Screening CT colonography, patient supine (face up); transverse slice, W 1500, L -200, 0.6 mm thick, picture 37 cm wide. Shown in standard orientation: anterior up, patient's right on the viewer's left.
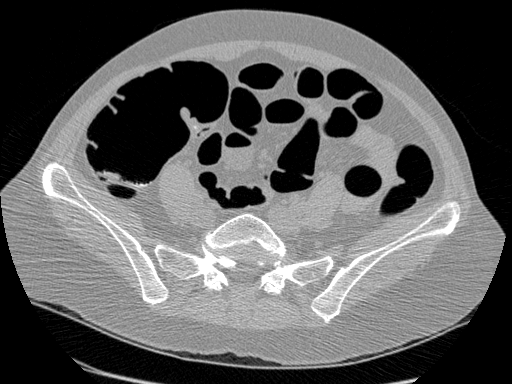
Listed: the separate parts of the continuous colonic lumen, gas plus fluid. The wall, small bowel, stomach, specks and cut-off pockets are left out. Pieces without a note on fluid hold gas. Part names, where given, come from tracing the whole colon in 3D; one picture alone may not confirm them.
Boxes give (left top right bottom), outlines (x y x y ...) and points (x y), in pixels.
The slice lies about 3 cm below the iliac crests. The open lumen of the colon shows in 3 places.
1. Cecum near the ascending colon, on the patient's right: outline (186 61 209 64 224 75 227 97 220 115 201 122 183 105 178 113 189 132 187 140 148 182 133 181 105 168 95 170 87 148 99 147 88 137 88 129 97 115 106 106 114 115 118 112 110 101 113 97 123 101 126 97 118 90 131 80 159 68 172 73 172 63); 5.0 cm wide.
2. Ascending colon, on the patient's right: (109 186 133 197); 0.7 cm wide.
3. Sigmoid-descending junction, on the patient's left: outline (410 145 421 149 427 156 432 171 431 182 421 196 413 196 415 200 408 207 396 212 382 211 382 204 390 190 406 182 398 174 397 162 402 150); 2.3 cm wide.